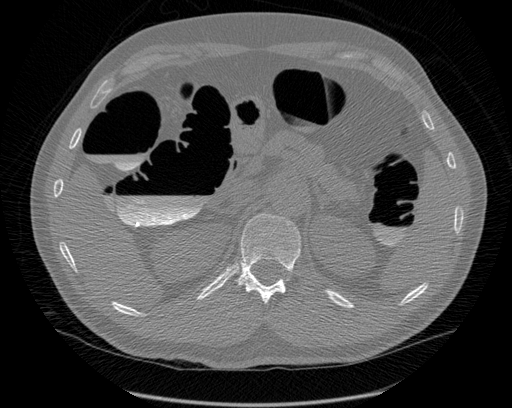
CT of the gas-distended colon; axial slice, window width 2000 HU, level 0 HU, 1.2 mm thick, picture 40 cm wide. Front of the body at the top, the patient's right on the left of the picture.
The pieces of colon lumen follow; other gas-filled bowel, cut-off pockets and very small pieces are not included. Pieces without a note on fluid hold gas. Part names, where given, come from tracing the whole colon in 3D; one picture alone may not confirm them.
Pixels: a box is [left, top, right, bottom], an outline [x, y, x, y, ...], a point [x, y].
Patient supine: fluid settles along the posterior wall.
The slice lies about 16 cm above the top of the iliac crests. The open lumen of the colon shows in 6 places.
1. Colonic loop, on the patient's right: [83, 92, 159, 171]; 4.4 cm wide; about 15% fluid, tagged bright, near 220 HU, up to 16 mm deep, fluid at [83, 151, 142, 171].
2. Colonic loop, on the patient's right: outline [204, 86, 216, 89, 227, 105, 229, 118, 222, 127, 229, 130, 228, 144, 232, 150, 220, 184, 213, 187, 213, 208, 170, 225, 134, 227, 119, 221, 104, 206, 106, 189, 111, 187, 110, 193, 116, 195, 117, 183, 128, 176, 137, 181, 136, 173, 148, 181, 141, 165, 146, 161, 153, 165, 150, 155, 162, 142, 173, 141, 177, 153, 181, 152, 179, 143, 188, 147, 190, 143, 180, 135, 193, 129, 183, 123, 188, 114, 198, 113, 192, 103]; 5.0 cm wide; 30% of it is fluid, tagged (380 HU), up to 27 mm deep, fluid at [103, 193, 215, 227].
3. Colonic loop, on the patient's right: [182, 85, 191, 96]; 0.7 cm wide.
4. Colonic loop, on the patient's left: [273, 70, 327, 124]; 3.6 cm wide.
5. Colonic loop, on the patient's left: outline [333, 83, 336, 83, 341, 88, 344, 96, 343, 104, 340, 110, 335, 114, 333, 111, 334, 109, 332, 104, 334, 99, 331, 97, 332, 94, 330, 93, 334, 85]; 0.9 cm wide.
6. Colonic loop, on the patient's left: [369, 155, 417, 245]; 2.5 cm wide; 20% of it is fluid, tagged bright, near 220 HU, up to 19 mm deep, fluid at [371, 222, 412, 245].
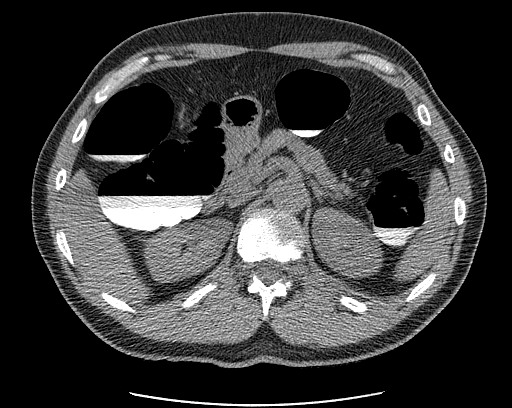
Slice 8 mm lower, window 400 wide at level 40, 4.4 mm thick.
Colon lumen: 5 pieces.
1. Colonic loop, on the patient's right: [86, 85, 170, 160]; 4.7 cm wide; 10% of it is fluid, near 190 HU, up to 7 mm deep, fluid at [88, 152, 142, 160].
2. Colonic loop, on the patient's right: outline [207, 115, 215, 118, 207, 126, 220, 131, 217, 143, 221, 145, 217, 155, 221, 175, 216, 185, 208, 183, 212, 188, 207, 213, 200, 211, 171, 227, 160, 225, 141, 230, 116, 224, 100, 211, 99, 189, 108, 177, 121, 173, 127, 176, 138, 164, 143, 172, 141, 182, 147, 186, 155, 184, 157, 179, 143, 162, 146, 159, 155, 165, 152, 152, 169, 141, 180, 144, 185, 154, 185, 145, 191, 148, 190, 143, 196, 142, 194, 133]; 4.2 cm wide; 40% of it is fluid, contrast-tagged, about 400 HU, up to 30 mm deep, fluid at [100, 192, 211, 230].
3. Colonic loop, on the patient's left: [277, 70, 348, 136]; 4.7 cm wide; about 5% fluid, tagged (470 HU), up to 7 mm deep, fluid at [291, 128, 320, 136].
4. Colonic loop, on the patient's left: outline [396, 172, 403, 173, 405, 180, 414, 183, 416, 193, 408, 195, 393, 192, 390, 195, 393, 200, 407, 199, 404, 204, 395, 206, 393, 210, 402, 211, 404, 218, 412, 226, 408, 208, 411, 200, 417, 199, 422, 209, 421, 221, 417, 224, 419, 227, 400, 245, 385, 243, 376, 235, 375, 216, 368, 205, 371, 198, 379, 195, 378, 185, 387, 180, 381, 179]; 2.5 cm wide; about 25% fluid, about 200 HU, up to 17 mm deep, fluid at [374, 224, 419, 245].
5. Colonic loop, on the patient's left: outline [397, 115, 401, 115, 406, 118, 416, 128, 416, 140, 421, 144, 421, 147, 418, 151, 407, 151, 404, 143, 390, 136, 387, 125, 391, 117]; 1.8 cm wide.
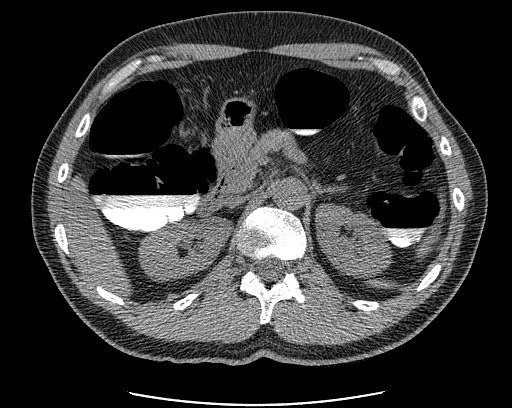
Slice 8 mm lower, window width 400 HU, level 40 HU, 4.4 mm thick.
The open lumen of the colon shows in 8 places.
1. Colonic loop, on the patient's right: [91, 82, 179, 156]; 4.7 cm wide.
2. Colonic loop, on the patient's right: outline [172, 146, 190, 157, 202, 154, 210, 161, 213, 176, 201, 176, 205, 191, 201, 192, 200, 209, 196, 185, 196, 209, 156, 231, 122, 227, 96, 208, 92, 180, 105, 172, 102, 193, 109, 195, 112, 171, 121, 163, 139, 170, 135, 178, 140, 183, 146, 181, 145, 167, 152, 176, 153, 188, 160, 191, 166, 182, 149, 162, 160, 166, 155, 153]; 3.8 cm wide; fluid fills about 45%, contrast-tagged, about 380 HU, up to 31 mm deep, fluid at [92, 192, 196, 231].
3. Colonic loop, on the patient's left: [276, 70, 347, 134]; 4.6 cm wide; about 5% fluid, tagged (290 HU), up to 6 mm deep, fluid at [294, 127, 318, 134].
4. Colonic loop, on the patient's left: [368, 193, 384, 203]; 0.6 cm wide.
5. Colonic loop, on the patient's left: [372, 204, 384, 217]; 0.7 cm wide.
6. Colonic loop, on the patient's left: outline [393, 108, 407, 115, 430, 142, 430, 156, 420, 168, 407, 168, 402, 164, 403, 158, 407, 155, 405, 151, 408, 144, 403, 143, 394, 153, 387, 151, 379, 144, 379, 137, 375, 132, 379, 120, 383, 113]; 2.7 cm wide.
7. Colonic loop, on the patient's left: [382, 198, 431, 247]; 3.2 cm wide; about 45% fluid, tagged (210 HU), up to 19 mm deep, fluid at [384, 224, 431, 247].
8. Colonic loop, on the patient's left: [423, 195, 435, 209]; 0.7 cm wide.